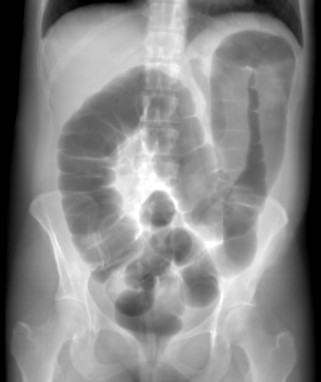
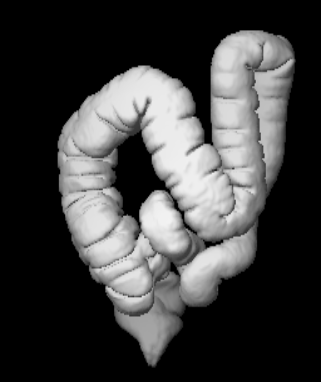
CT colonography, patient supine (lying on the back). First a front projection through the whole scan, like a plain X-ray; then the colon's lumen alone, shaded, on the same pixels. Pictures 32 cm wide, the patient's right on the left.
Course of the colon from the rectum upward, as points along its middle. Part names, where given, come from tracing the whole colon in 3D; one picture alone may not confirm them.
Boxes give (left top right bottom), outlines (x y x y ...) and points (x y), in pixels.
Rectum: (154 357) to (164 322) to (161 292) to (154 277).
Upper rectum or lowest sigmoid colon: (154 277) to (162 254) to (161 226).
Sigmoid colon: (161 226) to (161 207) to (161 215) to (176 244) to (185 246) to (197 273) to (199 295) to (213 263) to (240 252).
Junction of the sigmoid and descending colon: (240 252) to (243 228) to (235 197) to (251 186).
Descending colon: (251 186) to (266 151) to (268 111) to (276 73).
Splenic flexure: (276 73) to (258 48) to (233 54).
Transverse colon: (233 54) to (232 92) to (235 130) to (241 170) to (238 207) to (211 224) to (199 190) to (178 158) to (169 119) to (167 110).
Hepatic flexure: (167 110) to (136 94) to (115 111).
Ascending colon: (115 111) to (89 137) to (86 172) to (90 210) to (105 242) to (120 252).
Cecum-ascending junction: (120 252) to (148 271).
Cecum: (148 271) to (130 286).
The colon measures 147 cm along its middle. Gas 2,100 mL, fluid 90 mL. The lumen is widest in the transverse colon (4.9 cm). The splenic flexure is 14 cm and the hepatic flexure 9 cm above the iliac crests. The transverse colon dips 4 cm below the iliac crests.